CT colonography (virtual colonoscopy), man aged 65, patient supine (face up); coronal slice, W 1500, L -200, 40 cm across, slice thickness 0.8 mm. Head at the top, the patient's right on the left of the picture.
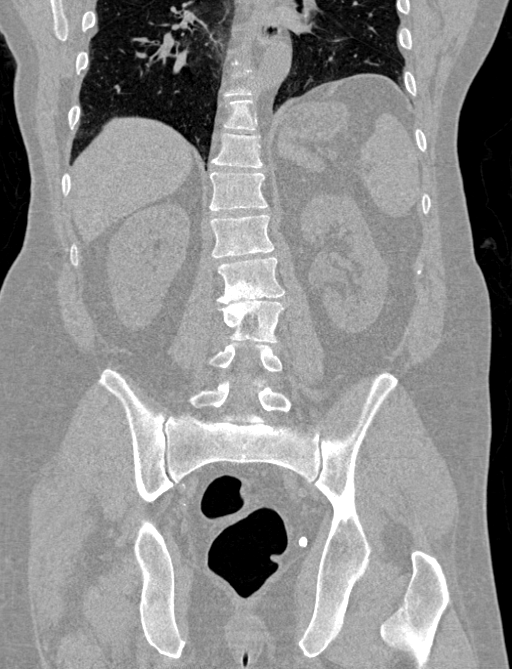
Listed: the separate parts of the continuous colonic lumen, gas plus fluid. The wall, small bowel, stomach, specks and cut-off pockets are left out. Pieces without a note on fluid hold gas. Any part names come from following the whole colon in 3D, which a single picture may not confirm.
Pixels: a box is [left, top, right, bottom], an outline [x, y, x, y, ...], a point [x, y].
Colon lumen: 2 pieces.
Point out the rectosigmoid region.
Near the midline, [201, 475, 242, 517], 2.7 cm wide; rectum near the sigmoid colon, near the midline, outline [263, 508, 274, 511, 282, 520, 286, 545, 280, 553, 269, 555, 276, 563, 276, 569, 257, 589, 242, 596, 209, 567, 209, 551, 225, 529], 4.5 cm wide.